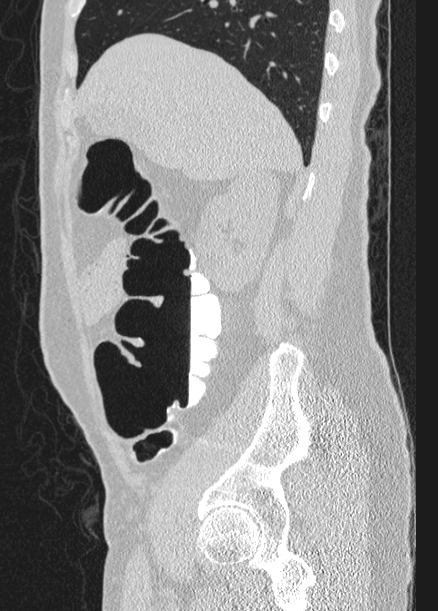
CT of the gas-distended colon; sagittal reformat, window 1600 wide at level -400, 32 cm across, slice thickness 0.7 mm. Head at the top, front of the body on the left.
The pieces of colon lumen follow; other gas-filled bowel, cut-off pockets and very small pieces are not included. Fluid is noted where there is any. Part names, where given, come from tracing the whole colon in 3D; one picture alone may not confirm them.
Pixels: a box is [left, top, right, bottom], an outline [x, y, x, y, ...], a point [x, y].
Patient supine (face up): fluid settles along the posterior wall.
The plane lies 7 cm right of the midline. Colon lumen: 4 pieces.
Hepatic flexure at outline [107, 139, 124, 142, 131, 154, 134, 172, 150, 187, 150, 194, 144, 202, 122, 220, 117, 214, 134, 189, 118, 201, 112, 212, 118, 194, 94, 212, 87, 212, 79, 206, 82, 179, 89, 163, 87, 152, 96, 142]: 3.4 cm wide. Stretch from the ascending colon to the cecum at outline [171, 230, 195, 258, 194, 267, 182, 274, 202, 275, 208, 282, 207, 291, 195, 295, 217, 298, 220, 330, 205, 335, 212, 338, 215, 355, 205, 362, 208, 372, 194, 376, 205, 386, 196, 403, 181, 406, 174, 399, 166, 406, 173, 408, 170, 421, 126, 437, 108, 422, 95, 351, 108, 342, 128, 364, 142, 366, 122, 341, 138, 348, 144, 339, 119, 333, 116, 315, 128, 300, 159, 308, 165, 298, 128, 294, 123, 275, 128, 260, 140, 258, 131, 253, 137, 239, 161, 244, 164, 239, 155, 236]: 4.6 cm wide, fluid fills about 20%, tagged (1340 HU), up to 24 mm deep, fluid at [188, 250, 195, 268], [187, 275, 220, 405] and [166, 407, 173, 421]. Ascending colon near the hepatic flexure at outline [153, 201, 155, 201, 157, 207, 156, 214, 151, 219, 150, 223, 143, 232, 139, 234, 127, 232, 125, 226, 128, 221, 140, 215]: 1.2 cm wide. Ascending colon near the hepatic flexure at [150, 219, 166, 232]: 0.6 cm wide.